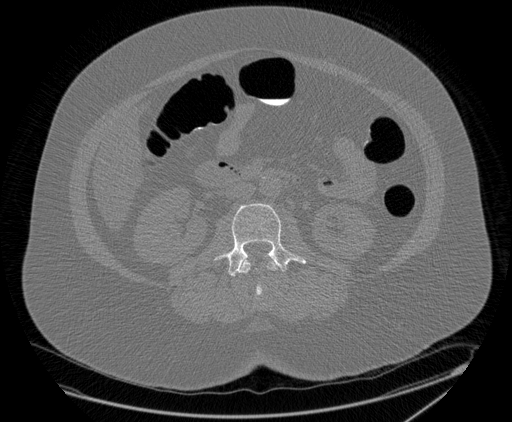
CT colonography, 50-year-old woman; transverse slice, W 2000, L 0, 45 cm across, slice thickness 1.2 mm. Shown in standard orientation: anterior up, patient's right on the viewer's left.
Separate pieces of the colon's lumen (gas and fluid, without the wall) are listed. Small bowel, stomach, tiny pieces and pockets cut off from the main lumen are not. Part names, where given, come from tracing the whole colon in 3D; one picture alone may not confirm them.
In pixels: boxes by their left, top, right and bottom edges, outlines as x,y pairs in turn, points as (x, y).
The fluid lies against the posterior wall of the bowel, so the patient is supine.
Height: about 5 cm above the top of the iliac crests. Colon lumen: 5 pieces.
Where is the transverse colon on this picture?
On the patient's right, outline (206,74,217,75,224,80,231,90,233,106,230,108,227,104,224,105,226,116,223,120,210,120,188,132,178,130,179,136,171,138,157,125,165,105,190,80,201,81), 3.8 cm wide, gas only; near the midline, (l=239, t=58, r=293, b=105), 3.8 cm wide, 10% of it is fluid, tagged bright, near 1250 HU, up to 8 mm deep, fluid at (l=259, t=97, r=288, b=105); on the patient's left, (l=365, t=118, r=404, b=162), 2.8 cm wide, gas only.
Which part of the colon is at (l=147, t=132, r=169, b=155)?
Right colic (hepatic) flexure, 1.4 cm wide, gas-filled, no fluid.
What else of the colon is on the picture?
Descending colon, on the patient's left, (l=385, t=186, r=413, b=215), 2.4 cm wide, filled with gas.